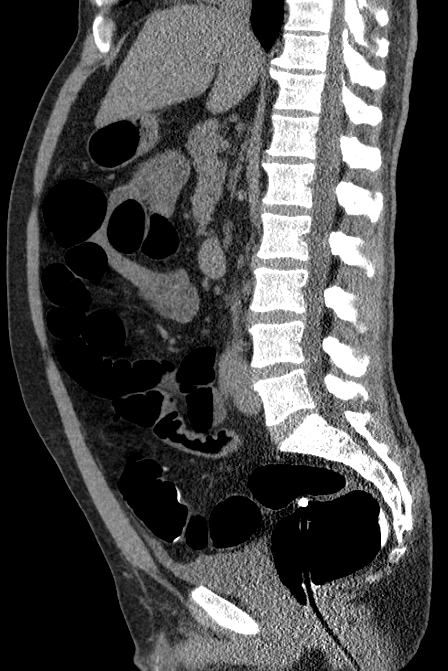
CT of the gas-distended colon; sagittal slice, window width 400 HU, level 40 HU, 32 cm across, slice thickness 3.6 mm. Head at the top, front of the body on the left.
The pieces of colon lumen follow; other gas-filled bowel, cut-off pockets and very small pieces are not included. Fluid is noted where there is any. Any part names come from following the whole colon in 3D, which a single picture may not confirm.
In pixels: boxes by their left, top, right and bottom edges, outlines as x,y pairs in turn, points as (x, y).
Patient supine (face up): fluid settles along the back wall.
The plane lies in the midline. The open lumen of the colon shows in 6 places.
1. Transverse colon: (l=44, t=181, r=105, b=240); 3.9 cm wide.
2. Sigmoid colon: outline (145,460,154,462,158,469,151,480,159,484,171,483,176,502,185,509,179,533,171,540,163,538,150,528,131,506,122,489,122,480,127,470); 2.9 cm wide; gas-filled; some tagged residue lies along the wall.
3. Sigmoid colon: (l=188, t=519, r=205, b=546); 1.3 cm wide.
4. Sigmoid colon: (l=211, t=498, r=259, b=545); 3.0 cm wide.
5. Rectosigmoid region: outline (270,466,322,469,333,472,343,483,332,491,298,492,281,506,273,508,262,502,252,488,254,472); 2.9 cm wide.
6. Rectum: outline (355,491,367,494,383,512,387,524,385,542,367,563,317,583,310,564,309,533,313,521,306,513,305,550,299,514,296,529,301,602,293,588,282,580,273,550,278,535,273,538,273,534,280,523,302,508,306,512,312,502,340,500); 5.1 cm wide; about 5% fluid, tagged (470 HU), up to 9 mm deep, fluid at (l=375, t=510, r=387, b=545).